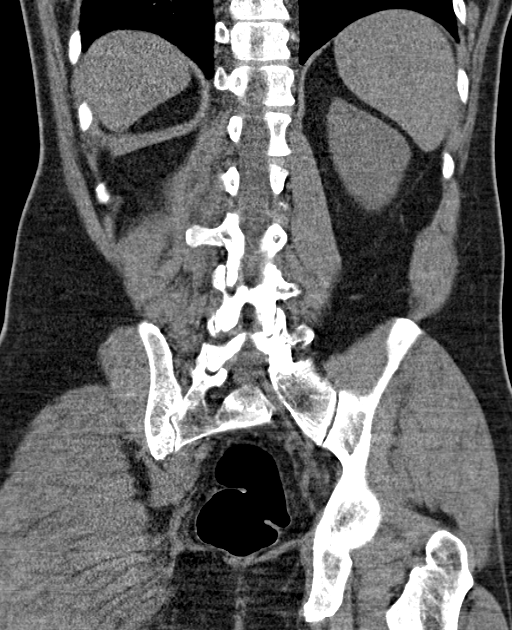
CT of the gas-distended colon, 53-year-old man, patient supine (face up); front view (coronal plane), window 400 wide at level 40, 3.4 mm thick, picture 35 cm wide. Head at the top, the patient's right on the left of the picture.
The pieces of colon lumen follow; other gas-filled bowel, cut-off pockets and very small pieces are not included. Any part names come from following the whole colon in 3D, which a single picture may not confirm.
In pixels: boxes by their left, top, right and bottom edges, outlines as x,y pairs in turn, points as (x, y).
The open lumen of the colon shows in one place.
Rectum, near the midline, at (l=198, t=447, r=288, b=553): 3.8 cm wide, gas-filled, no fluid.